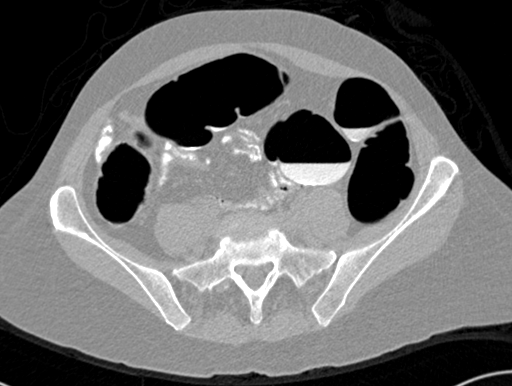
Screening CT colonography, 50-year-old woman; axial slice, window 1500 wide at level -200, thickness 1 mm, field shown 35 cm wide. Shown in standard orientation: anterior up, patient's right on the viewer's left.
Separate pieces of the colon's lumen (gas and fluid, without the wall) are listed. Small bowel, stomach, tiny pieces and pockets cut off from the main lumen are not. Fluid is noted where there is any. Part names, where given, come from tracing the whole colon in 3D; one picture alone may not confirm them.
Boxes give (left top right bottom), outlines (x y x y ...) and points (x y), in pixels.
The fluid lies against the posterior wall of the bowel, so the patient is supine.
Level: about 4 cm below the iliac crests. 5 separate pieces of colon lumen.
| Part | Side | Place | Width | Content |
| --- | --- | --- | --- | --- |
| cecum-ascending junction | on the patient's right | (97 144 149 221) | 3.0 cm | gas |
| transverse colon | on the patient's right | outline (236 54 251 55 274 66 282 91 247 115 241 114 236 106 236 118 227 125 206 124 203 128 211 137 195 150 184 149 176 140 150 127 146 109 155 92 171 81 176 82 181 75) | 4.0 cm | under 5% fluid, contrast-tagged, about 500 HU, up to 3 mm deep, fluid at (183 146 200 150) |
| transverse colon | on the patient's left | (265 110 350 186) | 4.7 cm | about 35% fluid, tagged (460 HU), up to 20 mm deep, fluid at (267 158 348 186) |
| sigmoid colon | on the patient's left | outline (353 78 366 79 379 85 398 110 398 114 373 124 358 141 348 137 334 116 339 88 346 80) | 3.3 cm | about 10% fluid, tagged (340 HU), up to 11 mm deep, fluid at (343 126 372 141) |
| sigmoid-descending junction | on the patient's left | (348 121 413 221) | 3.8 cm | gas |